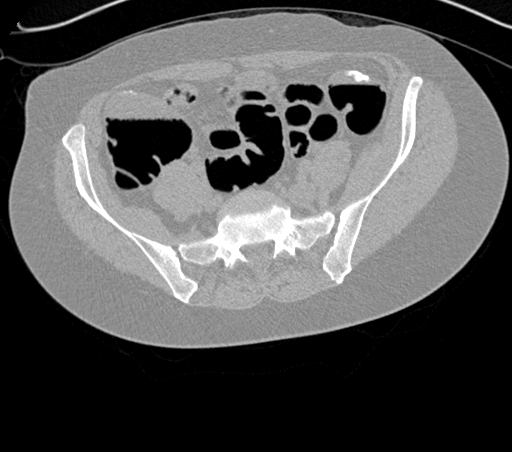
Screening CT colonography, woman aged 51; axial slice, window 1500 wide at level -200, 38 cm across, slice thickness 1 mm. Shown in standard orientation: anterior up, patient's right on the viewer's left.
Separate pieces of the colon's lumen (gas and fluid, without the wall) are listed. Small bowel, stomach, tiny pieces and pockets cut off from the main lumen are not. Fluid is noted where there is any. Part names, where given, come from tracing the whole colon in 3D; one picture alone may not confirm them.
Pixels: a box is [left, top, right, bottom], an outline [x, y, x, y, ...], a point [x, y].
The fluid lies against the front wall of the bowel, so the patient is prone.
The slice lies about 5 cm below the top of the iliac crests. The open lumen of the colon shows in 5 places.
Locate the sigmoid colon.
Near the midline, outline [245, 105, 273, 107, 273, 111, 263, 113, 271, 118, 277, 117, 280, 122, 283, 148, 280, 165, 260, 183, 253, 181, 242, 188, 234, 183, 230, 190, 215, 188, 208, 177, 207, 159, 210, 165, 218, 158, 226, 161, 238, 156, 249, 166, 251, 161, 246, 150, 264, 155, 253, 141, 247, 140, 251, 137, 243, 133, 240, 121, 236, 120, 237, 112], 2.3 cm wide; near the midline, [245, 92, 264, 98], 0.6 cm wide; on the patient's left, [329, 70, 385, 133], 2.4 cm wide, about 20% fluid, near 180 HU, up to 13 mm deep, fluid at [330, 70, 376, 87].
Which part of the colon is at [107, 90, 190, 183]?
Cecum, 4.5 cm wide, 30% of it is fluid, not tagged, about 30 HU, up to 23 mm deep, fluid at [107, 90, 178, 120].
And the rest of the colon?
Cecum, on the patient's right, [116, 172, 137, 188], 0.9 cm wide.